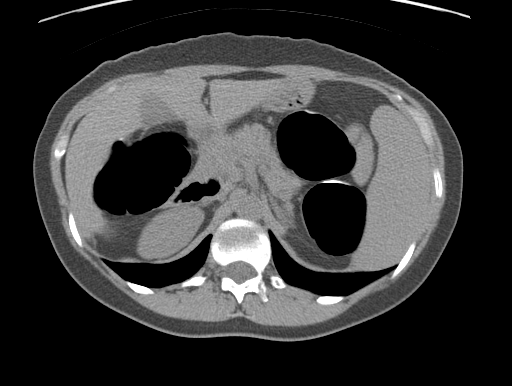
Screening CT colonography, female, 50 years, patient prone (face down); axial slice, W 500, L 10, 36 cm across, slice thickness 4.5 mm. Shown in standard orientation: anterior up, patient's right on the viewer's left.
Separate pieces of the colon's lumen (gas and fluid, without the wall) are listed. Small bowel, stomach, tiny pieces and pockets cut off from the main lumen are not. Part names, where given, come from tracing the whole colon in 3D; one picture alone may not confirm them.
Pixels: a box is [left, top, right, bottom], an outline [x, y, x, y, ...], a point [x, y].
Height: about 12 cm above the iliac crests. 3 separate pieces of colon lumen.
1. Right colic (hepatic) flexure, on the patient's right: [96, 136, 188, 212]; 4.3 cm wide; no fluid.
2. Left colic (splenic) flexure running into the transverse colon, on the patient's left: [279, 113, 353, 179]; 4.0 cm wide; gas-filled, no fluid.
3. Descending colon near the left colic (splenic) flexure, on the patient's left: [304, 184, 364, 254]; 4.0 cm wide; gas, with bright residue at its wall.